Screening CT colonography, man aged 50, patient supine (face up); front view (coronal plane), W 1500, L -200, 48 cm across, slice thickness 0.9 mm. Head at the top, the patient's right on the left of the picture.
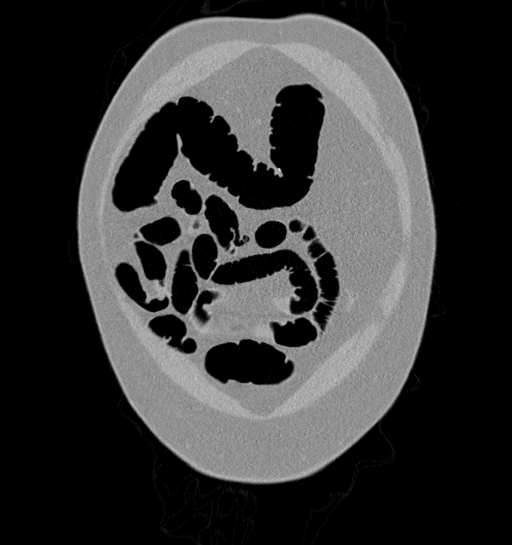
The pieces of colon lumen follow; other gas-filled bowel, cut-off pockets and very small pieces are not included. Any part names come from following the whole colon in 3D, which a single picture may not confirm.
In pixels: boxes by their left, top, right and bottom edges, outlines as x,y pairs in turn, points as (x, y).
2 separate pieces of colon lumen.
| Part | Side | Place | Width | Content |
| --- | --- | --- | --- | --- |
| transverse colon | across the midline | outline (305,84,319,92,323,115,313,172,306,177,312,181,291,205,243,205,239,194,191,163,178,132,177,153,154,202,128,211,115,205,115,179,137,138,162,107,176,106,182,97,210,107,209,123,217,116,225,121,235,150,249,155,254,172,262,163,283,177,271,158,272,113,282,104,276,101,281,90) | 4.4 cm | gas only |
| sigmoid colon | near the midline | (l=205, t=339, r=292, b=384) | 3.7 cm | filled with gas |